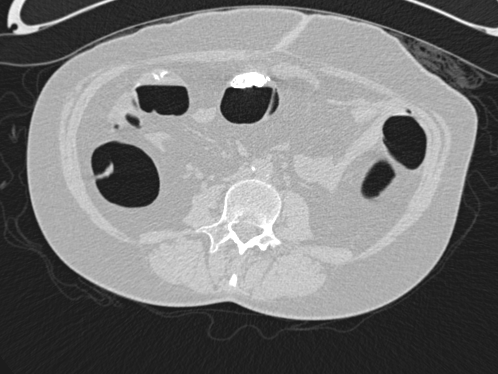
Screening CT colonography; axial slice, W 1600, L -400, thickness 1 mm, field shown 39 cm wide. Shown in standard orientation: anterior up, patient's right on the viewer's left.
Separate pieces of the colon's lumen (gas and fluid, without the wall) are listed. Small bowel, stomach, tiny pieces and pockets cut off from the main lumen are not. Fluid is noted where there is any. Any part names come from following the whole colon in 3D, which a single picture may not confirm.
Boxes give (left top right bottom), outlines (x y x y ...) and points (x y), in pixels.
Patient prone: fluid settles along the anterior wall.
Level: about 4 cm above the top of the iliac crests. The open lumen of the colon shows in 5 places.
1. Ascending colon, on the patient's right: (92 142 158 206); 3.7 cm wide.
2. Transverse colon, on the patient's right: (136 71 188 114); 3.1 cm wide; fluid fills about 30%, up to 13 mm deep, fluid at (136 71 184 87).
3. Transverse colon, near the midline: (221 72 271 122); 3.4 cm wide; 25% of it is fluid, tagged bright, near 1900 HU, up to 14 mm deep, fluid at (230 72 268 89).
4. Descending colon, on the patient's left: outline (379 162 384 162 388 164 393 172 393 175 387 184 379 190 376 195 366 195 363 192 364 181 371 169); 1.7 cm wide.
5. Descending colon, on the patient's left: (383 116 425 168); 3.0 cm wide.
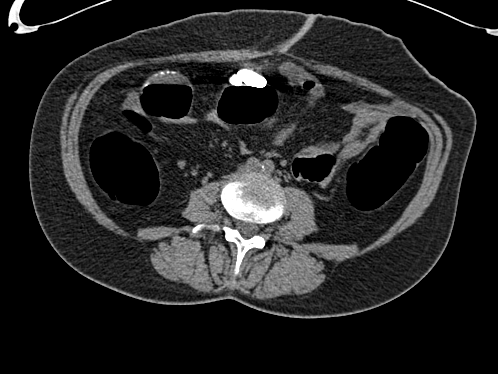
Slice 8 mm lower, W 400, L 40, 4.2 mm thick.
4 separate pieces of colon lumen.
1. Ascending colon, on the patient's right: (91 135 157 203); 3.8 cm wide.
2. Transverse colon, on the patient's right: (143 70 190 117); 3.5 cm wide; fluid fills about 30%, untagged (30 HU), up to 14 mm deep, fluid at (145 70 188 87).
3. Transverse colon, near the midline: (218 70 276 122); 3.4 cm wide; fluid fills about 25%, tagged (2910 HU), up to 16 mm deep, fluid at (231 70 265 90).
4. Descending colon, on the patient's left: outline (398 117 412 120 425 132 424 153 417 161 412 161 411 171 387 198 376 206 362 208 349 195 350 171 374 148 381 146 389 122); 3.5 cm wide.
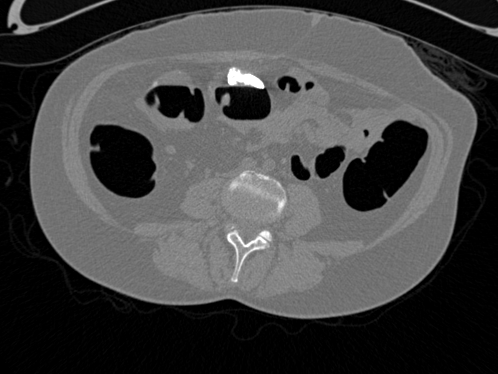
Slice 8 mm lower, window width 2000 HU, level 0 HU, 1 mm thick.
4 separate pieces of colon lumen.
1. Ascending colon, on the patient's right: (91 125 155 197); 4.3 cm wide.
2. Transverse colon, on the patient's right: outline (175 70 186 74 188 79 186 87 192 96 195 94 195 89 200 91 203 110 201 117 196 121 186 117 183 109 174 117 162 113 159 109 160 99 156 92 153 93 153 102 147 101 148 94 155 88 154 82 164 73); 2.5 cm wide; fluid fills about 25%, not tagged, about 20 HU, up to 14 mm deep, fluid at (153 70 188 87).
3. Transverse colon, near the midline: (216 68 269 118); 2.9 cm wide; about 30% fluid, tagged bright, near 2300 HU, up to 18 mm deep, fluid at (228 68 264 90).
4. Descending colon, on the patient's left: outline (396 121 426 132 424 151 407 178 390 196 382 190 385 201 380 206 356 209 345 199 344 174 353 160 366 162 370 149 384 141 384 130); 3.6 cm wide.